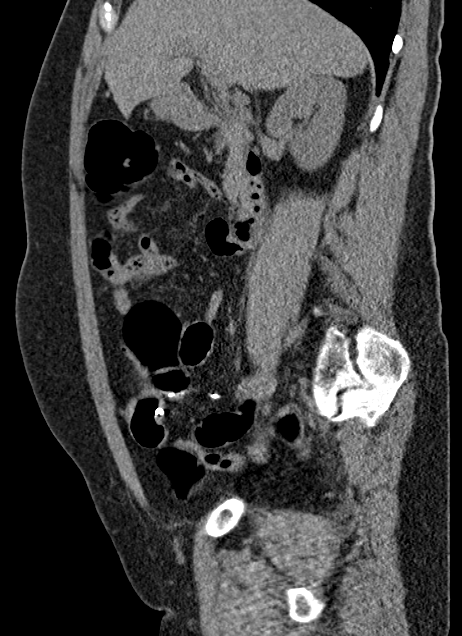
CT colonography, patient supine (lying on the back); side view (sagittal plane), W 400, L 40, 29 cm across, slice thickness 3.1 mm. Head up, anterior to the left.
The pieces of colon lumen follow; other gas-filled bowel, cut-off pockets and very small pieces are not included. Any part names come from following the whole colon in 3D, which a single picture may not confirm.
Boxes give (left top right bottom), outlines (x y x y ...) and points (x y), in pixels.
The plane lies 4 cm right of the midline. 5 separate pieces of colon lumen.
| Part | Place | Width | Content |
| --- | --- | --- | --- |
| transverse colon | outline (104 122 115 122 130 133 141 133 147 143 150 139 153 145 149 148 146 158 149 160 154 156 154 162 149 169 127 181 129 171 136 168 135 160 130 155 120 156 119 162 116 163 119 172 114 176 87 169 86 154 90 132 95 125) | 2.4 cm | filled with gas |
| transverse colon | (88 177 117 191) | 0.8 cm | gas-filled, no fluid |
| cecum | (125 303 178 365) | 3.1 cm | no fluid |
| cecum | (159 372 182 389) | 0.8 cm | filled with gas |
| sigmoid colon | (161 452 194 478) | 1.4 cm | gas only |